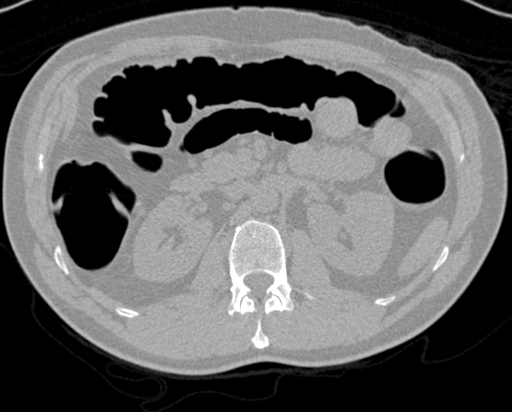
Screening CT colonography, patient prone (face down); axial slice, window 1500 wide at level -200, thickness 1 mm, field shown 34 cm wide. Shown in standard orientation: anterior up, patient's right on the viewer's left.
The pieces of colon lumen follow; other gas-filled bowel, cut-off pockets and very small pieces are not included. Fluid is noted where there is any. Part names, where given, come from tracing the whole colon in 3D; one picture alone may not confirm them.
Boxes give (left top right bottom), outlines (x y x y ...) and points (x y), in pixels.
Height: about 9 cm above the top of the iliac crests. The open lumen of the colon shows in 4 places.
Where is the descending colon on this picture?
On the patient's left, (385 152 444 202), 3.2 cm wide.
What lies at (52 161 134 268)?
Ascending colon near the hepatic flexure, 4.0 cm wide.
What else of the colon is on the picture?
Transverse colon near the hepatic flexure, across the midline, outline (286 56 335 76 356 72 390 90 394 104 364 125 345 95 322 95 312 109 304 101 282 107 242 98 199 108 188 93 185 120 176 122 166 108 160 110 170 132 162 146 126 142 93 126 105 119 94 110 98 98 108 97 103 87 114 77 125 79 124 70 135 65 158 70 204 57 240 69), 3.8 cm wide.
Transverse colon running into the hepatic flexure, on the patient's right, (133 152 160 170), 1.1 cm wide.